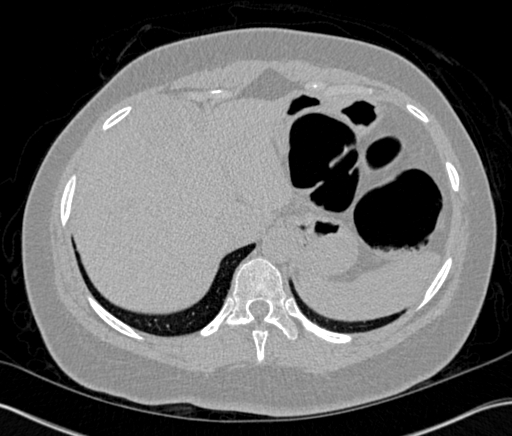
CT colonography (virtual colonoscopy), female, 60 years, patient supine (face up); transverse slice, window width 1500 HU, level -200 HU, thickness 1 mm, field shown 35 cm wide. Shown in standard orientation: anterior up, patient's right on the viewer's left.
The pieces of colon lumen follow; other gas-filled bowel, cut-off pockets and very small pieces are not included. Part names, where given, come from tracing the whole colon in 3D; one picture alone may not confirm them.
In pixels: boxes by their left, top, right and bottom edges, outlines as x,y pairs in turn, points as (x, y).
The slice lies about 19 cm above the top of the iliac crests. 3 separate pieces of colon lumen.
1. Splenic flexure running into the transverse colon, on the patient's left: (l=289, t=114, r=357, b=211); 3.5 cm wide; gas-filled, no fluid.
2. Descending colon near the splenic flexure, on the patient's left: (l=354, t=169, r=441, b=261); 5.0 cm wide; almost all gas.
3. Sigmoid colon, on the patient's left: (l=367, t=138, r=399, b=167); 1.6 cm wide; filled with gas.